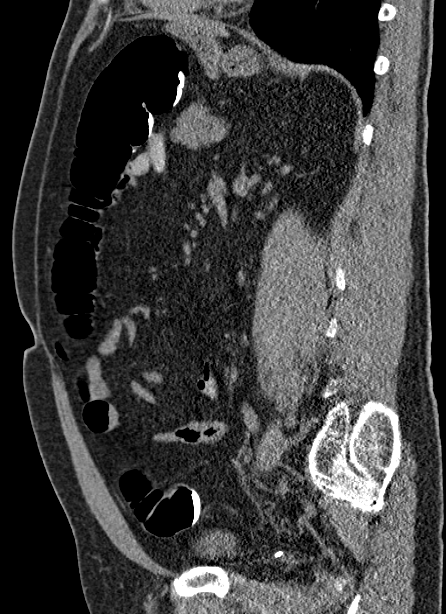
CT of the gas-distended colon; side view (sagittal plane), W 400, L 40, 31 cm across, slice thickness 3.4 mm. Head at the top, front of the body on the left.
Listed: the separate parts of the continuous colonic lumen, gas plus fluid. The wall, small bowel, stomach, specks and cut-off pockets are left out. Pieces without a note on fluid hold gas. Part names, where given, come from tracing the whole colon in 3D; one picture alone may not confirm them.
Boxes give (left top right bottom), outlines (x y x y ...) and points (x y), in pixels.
Patient supine (lying on the back): fluid settles along the posterior wall.
The plane lies 4 cm left of the midline. 10 separate pieces of colon lumen.
Transverse colon at (54 239 93 291): 2.4 cm wide. Transverse colon at (58 294 90 312): 1.2 cm wide. Transverse colon at (63 219 91 238): 1.1 cm wide. Transverse colon at (70 320 84 333): 0.7 cm wide. Transverse colon at (71 207 93 220): 0.7 cm wide. Left colic (splenic) flexure running into the transverse colon at outline (143 37 165 37 174 44 185 64 177 71 183 75 181 95 176 103 156 112 142 100 142 111 151 114 151 131 139 144 127 142 130 152 108 192 100 197 73 182 76 159 85 159 76 153 95 154 77 143 83 112 98 78 124 49): 4.2 cm wide, a little fluid, tagged bright, near 710 HU, up to 8 mm deep, fluid at (173 72 183 103) and (145 113 152 130). Transverse colon at (74 191 95 207): 0.7 cm wide. Sigmoid colon at outline (130 474 140 477 143 486 140 492 144 493 140 499 134 504 132 504 139 495 137 494 129 499 128 495 124 492 123 487 123 481 125 477): 1.3 cm wide. Sigmoid colon at (135 493 159 518): 0.7 cm wide. Sigmoid colon at outline (182 489 183 493 184 491 190 493 192 490 198 497 199 508 195 522 174 530 169 535 159 535 148 529 147 525 160 505 163 502 170 502 177 493 179 495 181 493 180 490): 2.1 cm wide, 15% of it is fluid, contrast-tagged, about 1240 HU, up to 7 mm deep, fluid at (190 490 199 523).